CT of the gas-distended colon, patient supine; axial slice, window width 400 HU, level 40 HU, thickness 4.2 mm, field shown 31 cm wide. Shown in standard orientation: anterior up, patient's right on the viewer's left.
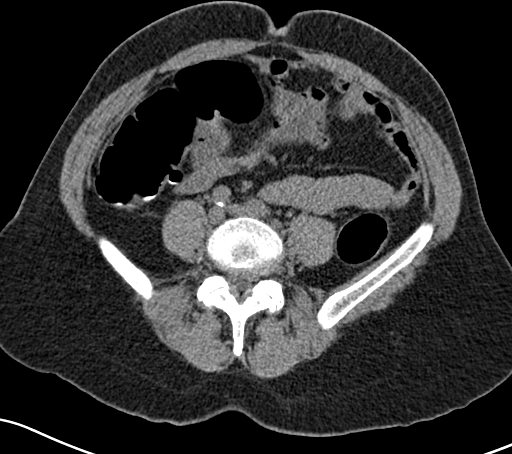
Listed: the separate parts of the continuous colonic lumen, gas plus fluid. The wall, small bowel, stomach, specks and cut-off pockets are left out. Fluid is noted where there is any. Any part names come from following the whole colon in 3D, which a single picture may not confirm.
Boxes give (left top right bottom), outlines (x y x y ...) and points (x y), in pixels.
Level: about 1 cm below the iliac crests. 3 separate pieces of colon lumen.
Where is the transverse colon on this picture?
Near the midline, (178 62 260 119), 2.8 cm wide.
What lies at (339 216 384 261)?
Junction of the sigmoid and descending colon, 2.3 cm wide.
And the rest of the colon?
Cecum near the ascending colon, on the patient's right, outline (166 91 172 92 190 115 188 140 177 159 166 162 170 170 157 182 155 192 146 194 137 189 123 195 123 199 107 198 97 185 99 181 109 192 114 191 102 170 107 150 117 146 116 138 125 121 131 118 139 124 142 121 138 108), 3.3 cm wide.
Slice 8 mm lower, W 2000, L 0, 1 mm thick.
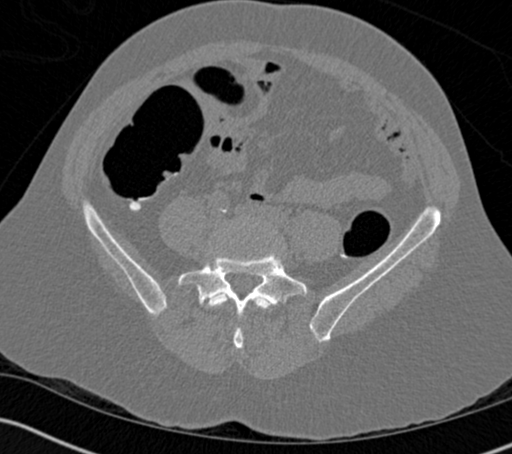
The open lumen of the colon shows in 3 places.
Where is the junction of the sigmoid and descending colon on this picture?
On the patient's left, (344 211 388 255), 2.2 cm wide.
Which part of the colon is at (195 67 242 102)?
Transverse colon, 1.6 cm wide.
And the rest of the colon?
Cecum near the ascending colon, on the patient's right, outline (166 86 181 88 195 101 202 119 201 133 189 152 177 154 178 170 161 172 163 179 151 194 123 196 113 189 104 170 104 159 122 130 134 125 133 117 145 101), 3.9 cm wide, gas, with bright residue at its wall.
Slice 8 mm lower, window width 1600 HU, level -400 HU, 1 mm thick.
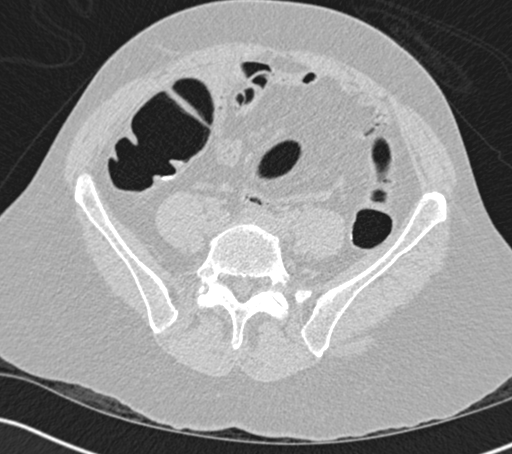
The open lumen of the colon shows in 5 places.
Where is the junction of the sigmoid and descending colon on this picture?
On the patient's left, (353 210 391 247), 2.0 cm wide; on the patient's left, (373 140 389 169), 0.9 cm wide.
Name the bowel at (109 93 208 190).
Cecum near the ascending colon, 3.3 cm wide, gas-filled; some tagged residue lies along the wall.
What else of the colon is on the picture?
Cecum, on the patient's right, outline (184 79 198 81 205 87 212 107 211 121 209 123 202 113 199 112 173 87 176 82), 1.3 cm wide.
Sigmoid colon, near the midline, (260 141 299 177), 1.6 cm wide.